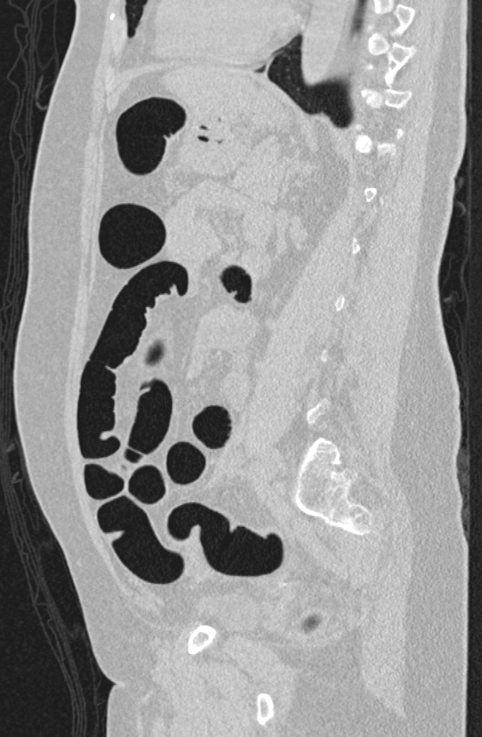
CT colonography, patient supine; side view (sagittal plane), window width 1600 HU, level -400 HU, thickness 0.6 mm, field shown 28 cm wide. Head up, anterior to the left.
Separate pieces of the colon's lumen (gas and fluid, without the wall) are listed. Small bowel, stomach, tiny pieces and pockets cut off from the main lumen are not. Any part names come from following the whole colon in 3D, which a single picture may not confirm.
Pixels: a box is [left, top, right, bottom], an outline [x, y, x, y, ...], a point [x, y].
The plane lies 3 cm left of the midline. The open lumen of the colon shows in 4 places.
1. Sigmoid colon: outline [120, 497, 127, 498, 145, 513, 153, 534, 165, 550, 179, 555, 182, 568, 177, 578, 170, 582, 150, 582, 135, 574, 120, 559, 113, 542, 125, 531, 104, 531, 98, 519, 101, 506]; 2.4 cm wide; gas only.
2. Transverse colon: [99, 205, 164, 268]; 3.5 cm wide; no fluid.
3. Splenic flexure running into the transverse colon: [117, 98, 184, 174]; 2.7 cm wide; filled with gas.
4. Sigmoid colon: outline [185, 504, 199, 504, 219, 513, 226, 519, 231, 534, 243, 527, 263, 539, 275, 535, 281, 543, 280, 563, 272, 571, 257, 575, 226, 574, 214, 568, 205, 554, 200, 524, 193, 524, 184, 538, 170, 533, 171, 513]; 2.6 cm wide; filled with gas.